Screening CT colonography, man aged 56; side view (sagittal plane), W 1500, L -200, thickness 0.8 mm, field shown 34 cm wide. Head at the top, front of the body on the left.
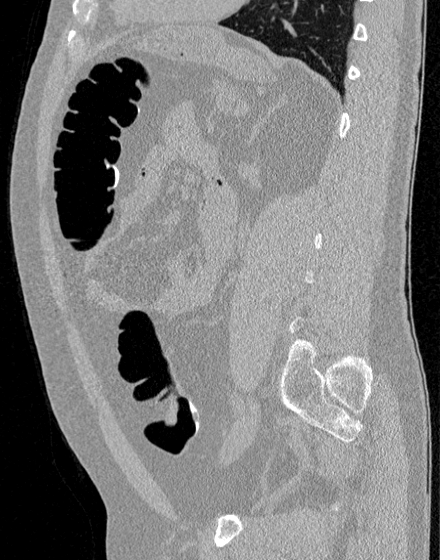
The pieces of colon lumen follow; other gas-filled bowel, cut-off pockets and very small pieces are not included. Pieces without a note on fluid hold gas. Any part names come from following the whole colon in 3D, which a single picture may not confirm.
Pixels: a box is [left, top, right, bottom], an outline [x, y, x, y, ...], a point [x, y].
Position: supine (face up), as the fluid layers on the posterior side.
The plane lies 4 cm left of the midline. 3 separate pieces of colon lumen.
| Part | Place | Width | Content |
| --- | --- | --- | --- |
| transverse colon | outline [121, 58, 140, 64, 146, 81, 137, 78, 140, 96, 128, 98, 136, 107, 132, 122, 122, 126, 107, 117, 119, 129, 118, 136, 108, 136, 119, 144, 115, 162, 103, 159, 105, 169, 113, 170, 113, 183, 106, 187, 113, 190, 106, 207, 112, 215, 94, 245, 80, 250, 72, 243, 81, 240, 66, 238, 61, 228, 55, 172, 62, 169, 55, 167, 54, 155, 63, 148, 57, 145, 59, 135, 75, 132, 64, 119, 68, 112, 79, 113, 69, 105, 77, 85, 86, 79, 96, 84, 90, 73, 101, 63, 121, 73, 116, 63] | 3.9 cm | gas, with bright residue at its wall |
| sigmoid colon | [118, 311, 170, 399] | 3.1 cm | gas |
| sigmoid colon | outline [180, 397, 185, 398, 187, 403, 192, 404, 197, 411, 199, 428, 186, 439, 178, 453, 172, 453, 152, 442, 146, 436, 145, 429, 150, 424, 159, 422, 163, 422, 167, 427, 173, 427, 178, 421, 177, 415, 180, 409, 178, 399] | 1.9 cm | fluid fills about 10%, tagged bright, near 450 HU, up to 9 mm deep, fluid at [189, 406, 199, 431] |